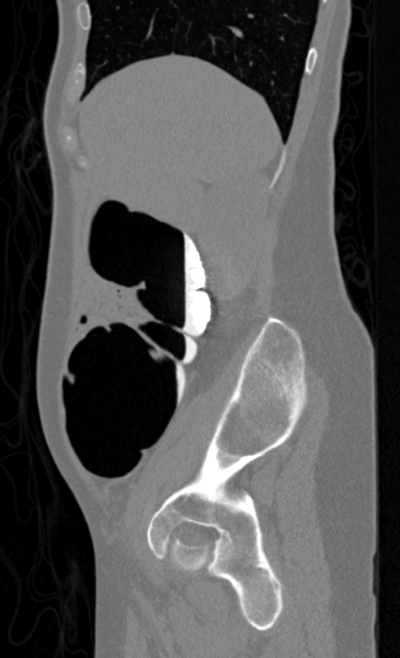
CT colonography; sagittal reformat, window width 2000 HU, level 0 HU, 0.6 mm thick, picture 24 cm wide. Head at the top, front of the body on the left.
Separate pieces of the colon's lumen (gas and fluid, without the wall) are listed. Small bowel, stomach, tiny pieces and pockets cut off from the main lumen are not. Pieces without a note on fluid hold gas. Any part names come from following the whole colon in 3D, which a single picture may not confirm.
Pixels: a box is [left, top, right, bottom], an outline [x, y, x, y, ...], a point [x, y].
The fluid lies against the posterior wall of the bowel, so the patient is supine (face up).
The plane lies 7 cm right of the midline. Colon lumen: 2 pieces.
1. Colon: [63, 323, 183, 477]; 6.2 cm wide; under 5% fluid, tagged (740 HU), up to 5 mm deep, fluid at [175, 364, 183, 400].
2. Colon: outline [107, 201, 119, 202, 129, 213, 145, 214, 173, 229, 184, 230, 192, 240, 205, 276, 198, 291, 209, 299, 210, 317, 193, 338, 196, 352, 189, 361, 178, 358, 141, 329, 149, 322, 166, 323, 140, 300, 139, 290, 146, 289, 143, 279, 137, 284, 120, 284, 106, 279, 92, 266, 92, 223]; 4.3 cm wide; 20% of it is fluid, tagged (1440 HU), up to 18 mm deep, fluid at [181, 230, 210, 361].